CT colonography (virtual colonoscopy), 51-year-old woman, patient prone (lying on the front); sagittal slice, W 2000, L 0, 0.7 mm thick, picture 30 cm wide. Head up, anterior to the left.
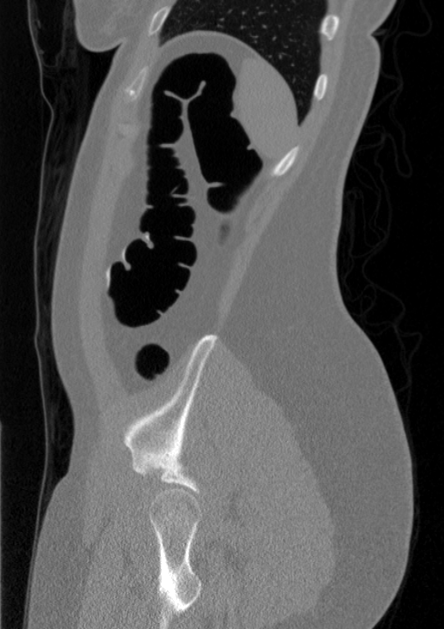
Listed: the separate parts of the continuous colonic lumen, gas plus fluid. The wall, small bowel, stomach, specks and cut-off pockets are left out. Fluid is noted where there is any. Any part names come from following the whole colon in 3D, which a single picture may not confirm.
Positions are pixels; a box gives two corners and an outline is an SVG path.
The plane lies 10 cm left of the midline. The open lumen of the colon shows in 2 places.
| Part | Place | Width | Content |
| --- | --- | --- | --- |
| stretch from the descending colon to the transverse colon | outline M190 54L225 61L234 78L228 115L261 164L231 207L216 209L209 189L225 183L203 175L188 114L189 103L207 83L201 79L188 97L162 91L179 102L182 128L173 142L157 145L171 150L186 182L184 193L174 192L177 185L169 195L184 199L176 205L193 212L190 235L172 237L192 243L195 258L190 265L176 264L188 276L183 288L174 289L175 300L164 311L156 309L157 318L128 325L118 318L110 295L112 267L120 262L125 271L131 269L126 253L134 241L155 246L150 232L141 229L144 214L154 207L148 203L153 92L165 69Z | 3.4 cm | gas-filled; some tagged residue lies along the wall |
| sigmoid-descending junction | x1=137 y1=345 x2=167 y2=378 | 1.8 cm | gas |